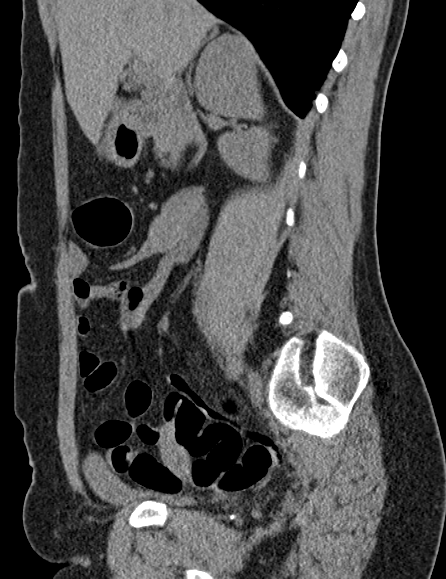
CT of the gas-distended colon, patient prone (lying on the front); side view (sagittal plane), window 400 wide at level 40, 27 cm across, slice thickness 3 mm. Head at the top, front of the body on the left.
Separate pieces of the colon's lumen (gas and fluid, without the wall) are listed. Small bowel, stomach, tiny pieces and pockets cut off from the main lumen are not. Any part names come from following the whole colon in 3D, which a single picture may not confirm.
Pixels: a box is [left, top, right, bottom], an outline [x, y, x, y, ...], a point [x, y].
The plane lies 3 cm right of the midline. One piece of colon lumen.
1. Transverse colon: [73, 200, 129, 243]; 2.6 cm wide; gas only.